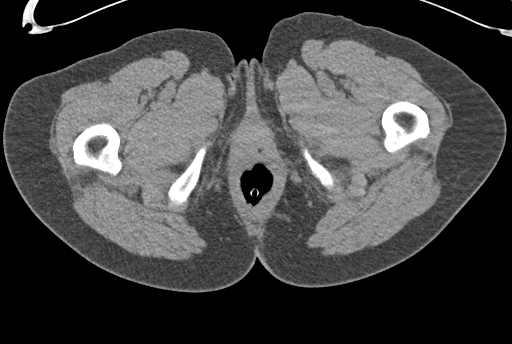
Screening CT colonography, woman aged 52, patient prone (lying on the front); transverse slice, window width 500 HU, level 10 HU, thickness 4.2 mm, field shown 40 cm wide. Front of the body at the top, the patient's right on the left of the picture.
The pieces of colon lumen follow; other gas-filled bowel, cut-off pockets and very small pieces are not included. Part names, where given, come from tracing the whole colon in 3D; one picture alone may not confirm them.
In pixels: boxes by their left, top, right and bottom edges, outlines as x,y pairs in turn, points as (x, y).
The slice lies about 22 cm below the iliac crests. The open lumen of the colon shows in one place.
Rectum, near the midline, at outline (260,166,269,174,270,181,264,192,259,196,257,201,253,203,250,200,248,200,245,196,243,189,243,178,247,174,250,175,256,167): 1.8 cm wide, gas-filled, no fluid.